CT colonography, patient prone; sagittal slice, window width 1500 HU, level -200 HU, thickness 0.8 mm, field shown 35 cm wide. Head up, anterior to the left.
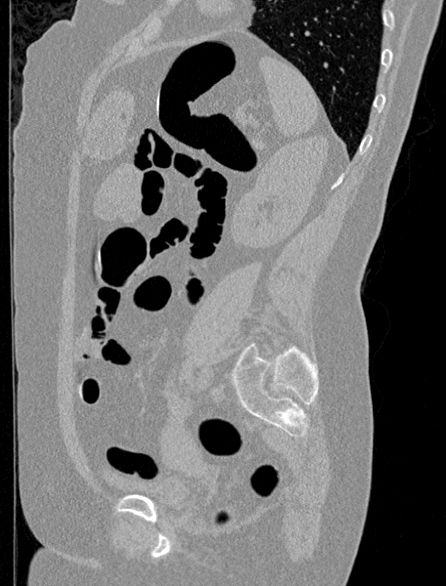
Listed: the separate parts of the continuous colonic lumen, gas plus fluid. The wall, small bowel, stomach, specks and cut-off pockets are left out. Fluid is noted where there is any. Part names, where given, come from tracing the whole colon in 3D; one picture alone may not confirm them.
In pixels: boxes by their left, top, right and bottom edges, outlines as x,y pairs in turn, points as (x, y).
The plane lies 6 cm left of the midline. 7 separate pieces of colon lumen.
Colonic loop at (l=79, t=379, r=98, b=403): 1.5 cm wide, about 10% fluid, tagged bright, near 290 HU, up to 4 mm deep, fluid at (l=79, t=384, r=83, b=396). Colonic loop at (l=96, t=227, r=145, b=286): 3.2 cm wide. Colonic loop at outline (112,448,148,456,156,467,155,474,152,477,143,477,136,470,133,470,131,473,115,467,110,463,107,456,108,450): 1.6 cm wide. Colonic loop at (l=134, t=276, r=170, b=309): 2.4 cm wide. Colonic loop at outline (205,42,230,48,234,65,230,73,186,101,189,115,225,116,254,153,255,163,248,170,231,168,204,148,194,148,179,140,163,127,159,118,162,84,174,62,184,51): 3.4 cm wide, gas-filled; some tagged residue lies along the wall. Colonic loop at (l=200, t=420, r=240, b=454): 2.6 cm wide. Colonic loop at (l=251, t=466, r=277, b=495): 1.9 cm wide.